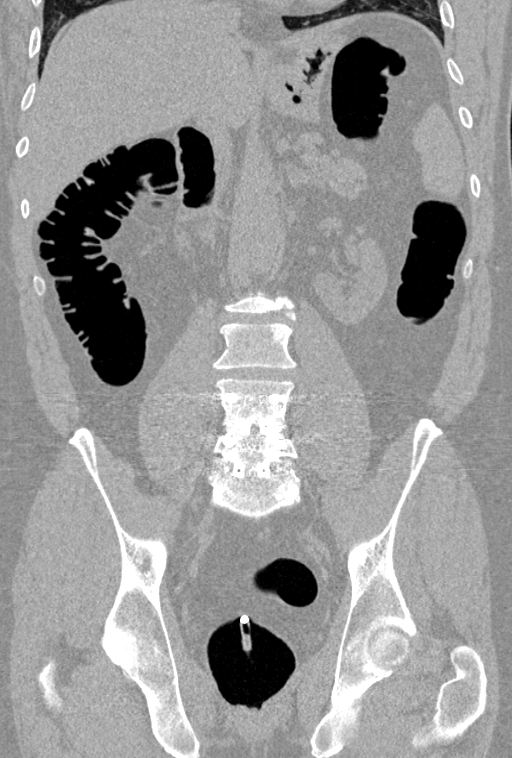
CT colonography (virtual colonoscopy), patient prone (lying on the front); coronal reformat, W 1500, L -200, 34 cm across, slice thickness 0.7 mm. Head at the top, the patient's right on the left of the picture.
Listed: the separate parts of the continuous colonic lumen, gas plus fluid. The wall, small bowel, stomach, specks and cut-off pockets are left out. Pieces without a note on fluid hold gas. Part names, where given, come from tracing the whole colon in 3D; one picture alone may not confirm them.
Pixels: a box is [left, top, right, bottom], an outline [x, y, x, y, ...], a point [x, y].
Colon lumen: 5 pieces.
1. Hepatic flexure running into the ascending colon, on the patient's right: outline [148, 139, 172, 145, 177, 180, 153, 186, 151, 172, 139, 175, 141, 188, 123, 193, 130, 207, 115, 201, 127, 213, 103, 211, 119, 221, 112, 235, 102, 238, 85, 225, 83, 235, 98, 243, 80, 243, 99, 246, 82, 256, 105, 257, 97, 271, 116, 265, 120, 276, 111, 282, 123, 282, 123, 306, 129, 309, 134, 299, 144, 322, 141, 366, 131, 380, 113, 385, 93, 367, 84, 345, 89, 336, 80, 339, 84, 331, 76, 333, 65, 317, 77, 309, 64, 310, 71, 303, 62, 304, 56, 281, 70, 282, 73, 276, 51, 273, 47, 264, 56, 258, 42, 257, 40, 246, 55, 242, 43, 238, 39, 228, 43, 221, 56, 224, 47, 218, 52, 212, 66, 213, 55, 206, 60, 195, 69, 198, 64, 189, 71, 183, 78, 190, 78, 178, 87, 186, 95, 183, 84, 174, 89, 164, 110, 165, 107, 156, 119, 146, 128, 151]; 3.8 cm wide.
2. Rectum, near the midline: [208, 618, 294, 707]; 3.1 cm wide; gas-filled; some tagged residue lies along the wall.
3. Upper rectum or lowest sigmoid colon, near the midline: [256, 559, 316, 606]; 2.6 cm wide.
4. Descending colon running into the splenic flexure, on the patient's left: [332, 38, 404, 137]; 3.3 cm wide.
5. Descending colon, on the patient's left: [397, 201, 465, 321]; 3.2 cm wide.